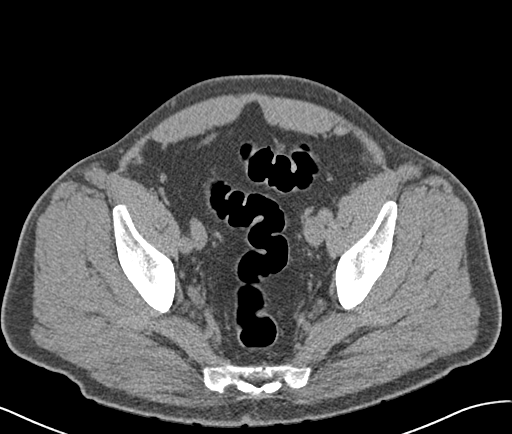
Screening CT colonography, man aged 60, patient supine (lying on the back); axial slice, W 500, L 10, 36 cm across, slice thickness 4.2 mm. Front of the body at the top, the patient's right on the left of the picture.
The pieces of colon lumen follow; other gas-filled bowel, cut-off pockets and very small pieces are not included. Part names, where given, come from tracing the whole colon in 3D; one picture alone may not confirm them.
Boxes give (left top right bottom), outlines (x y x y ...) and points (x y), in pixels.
Level: about 11 cm below the iliac crests. The open lumen of the colon shows in 4 places.
1. Colon, near the midline: outline (219 187 227 188 222 196 224 201 229 202 234 192 241 193 242 207 247 205 251 195 258 195 276 205 283 223 280 229 272 230 269 236 282 237 285 241 286 260 279 269 266 274 257 272 255 280 242 278 239 268 248 253 260 256 268 253 265 247 256 246 249 239 251 230 264 221 265 215 255 214 247 225 231 224 230 213 221 216 212 202 212 196); 1.5 cm wide; gas only.
2. Colon, near the midline: (239 288 260 319); 1.3 cm wide; filled with gas.
3. Colon, near the midline: (241 319 274 345); 1.8 cm wide; no fluid.
4. Colon, near the midline: outline (268 148 272 155 269 163 274 166 277 163 277 157 283 156 289 162 288 170 291 174 295 174 299 168 293 154 303 153 307 155 313 169 310 172 310 180 306 185 299 186 296 183 288 190 283 190 275 184 270 184 270 178 267 175 261 180 253 179 249 172 250 161 261 150); 1.5 cm wide; gas-filled, no fluid.
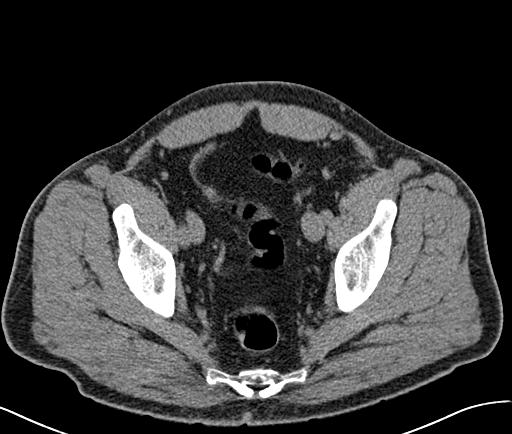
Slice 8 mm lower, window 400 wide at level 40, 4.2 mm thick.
Colon lumen: 2 pieces.
1. Colon, near the midline: (246 319 275 347); 1.8 cm wide; filled with gas.
2. Colon, near the midline: outline (261 223 268 223 270 226 266 231 267 234 272 237 275 237 278 240 279 259 277 258 274 262 270 262 267 258 268 257 265 255 271 253 272 249 268 246 257 246 251 239 252 232 255 226); 1.2 cm wide; no fluid.
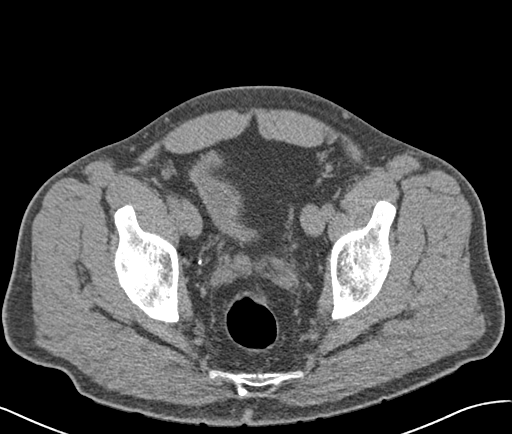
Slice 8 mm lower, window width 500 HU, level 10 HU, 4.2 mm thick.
Colon lumen: one piece.
1. Colon, near the midline: (228 299 275 346); 2.7 cm wide; gas only.